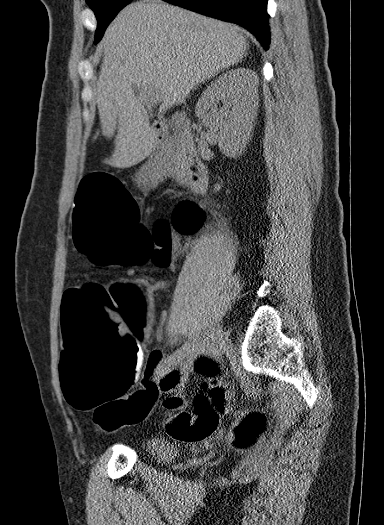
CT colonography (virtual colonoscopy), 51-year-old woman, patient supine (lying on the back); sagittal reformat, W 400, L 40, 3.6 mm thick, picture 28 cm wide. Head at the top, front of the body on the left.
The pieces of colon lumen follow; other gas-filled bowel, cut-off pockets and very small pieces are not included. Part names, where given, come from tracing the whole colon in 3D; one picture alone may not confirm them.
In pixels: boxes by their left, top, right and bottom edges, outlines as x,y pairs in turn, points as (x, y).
The plane lies 4 cm right of the midline. The open lumen of the colon shows in 6 places.
Cecum at (l=60, t=290, r=141, b=408): 4.6 cm wide, a little fluid, tagged bright, near 360 HU, up to 7 mm deep, fluid at (l=133, t=346, r=141, b=371). Transverse colon near the hepatic flexure at (l=73, t=173, r=150, b=264): 4.2 cm wide, no fluid. Cecum at (l=86, t=285, r=110, b=304): 0.6 cm wide, no fluid. Upper cecum or lowest ascending colon at outline (118,286,131,287,137,293,141,301,142,321,141,330,138,333,131,327,126,316,124,315,123,309,111,292,111,290): 1.5 cm wide, no fluid. Hepatic flexure at (l=174, t=203, r=201, b=231): 1.8 cm wide, filled with gas. Rectosigmoid region at outline (254,418,257,422,260,422,258,429,249,435,247,441,245,440,243,442,240,442,241,440,237,432,237,429,240,428,243,424,244,425,247,421,251,421): 0.9 cm wide, no fluid.